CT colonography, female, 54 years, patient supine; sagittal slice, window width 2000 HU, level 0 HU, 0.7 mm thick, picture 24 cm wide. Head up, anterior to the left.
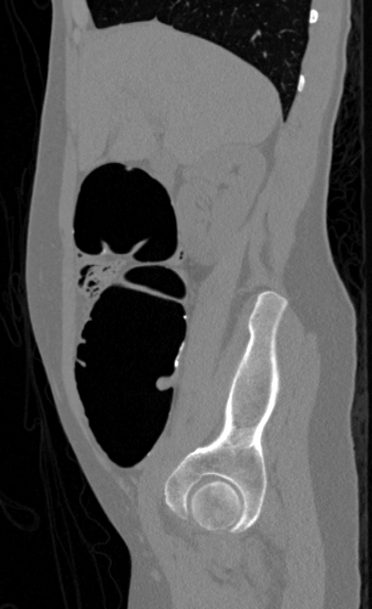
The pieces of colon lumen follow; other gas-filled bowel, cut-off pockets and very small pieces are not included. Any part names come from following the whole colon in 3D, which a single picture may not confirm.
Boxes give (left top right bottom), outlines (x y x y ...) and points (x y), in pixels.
The plane lies 6 cm right of the midline. The open lumen of the colon shows in 3 places.
1. Hepatic flexure: (74 163 176 260); 4.9 cm wide; gas-filled, no fluid.
2. Cecum near the ascending colon: (75 286 185 466); 6.0 cm wide; gas-filled; some tagged residue lies along the wall.
3. Ascending colon near the cecum: outline (143 266 161 266 174 272 183 283 183 296 175 297 157 290 156 288 127 279 125 275 128 271 135 267); 1.6 cm wide; gas-filled, no fluid.